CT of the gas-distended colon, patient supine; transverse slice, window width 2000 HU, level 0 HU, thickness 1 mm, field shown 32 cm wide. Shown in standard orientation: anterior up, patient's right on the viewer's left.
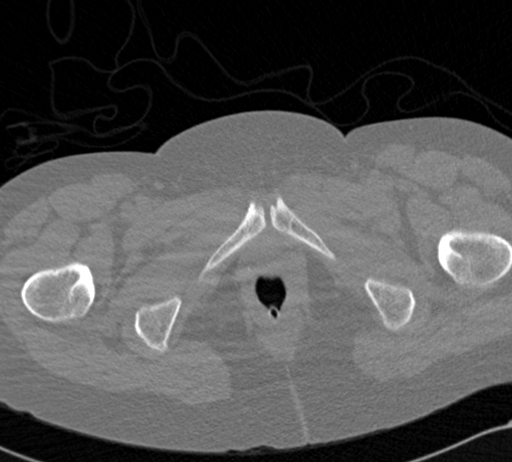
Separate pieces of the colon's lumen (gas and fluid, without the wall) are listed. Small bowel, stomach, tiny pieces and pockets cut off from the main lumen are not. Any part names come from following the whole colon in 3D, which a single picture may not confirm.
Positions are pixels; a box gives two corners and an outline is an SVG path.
Height: about 19 cm below the iliac crests. Colon lumen: one piece.
1. Rectum, near the midline: x1=257 y1=278 x2=284 y2=308; 1.4 cm wide; no fluid.